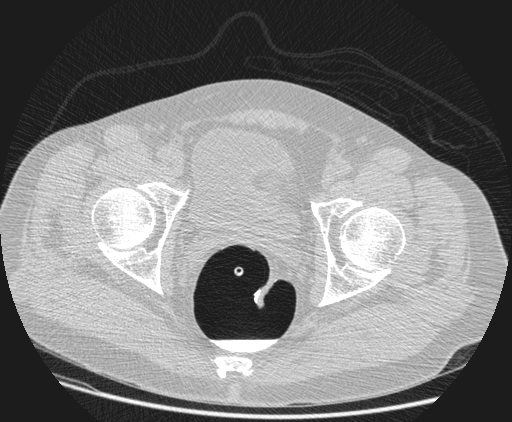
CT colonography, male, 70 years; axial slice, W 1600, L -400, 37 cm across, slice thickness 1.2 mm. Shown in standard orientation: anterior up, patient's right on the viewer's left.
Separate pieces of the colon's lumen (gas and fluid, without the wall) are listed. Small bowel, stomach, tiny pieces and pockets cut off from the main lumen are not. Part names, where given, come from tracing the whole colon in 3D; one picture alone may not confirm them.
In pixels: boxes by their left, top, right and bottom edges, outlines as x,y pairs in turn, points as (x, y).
The fluid lies against the posterior wall of the bowel, so the patient is supine (face up).
Level: about 14 cm below the iliac crests. The open lumen of the colon shows in one place.
1. Rectum, near the midline: (l=194, t=246, r=295, b=351); 4.3 cm wide; about 10% fluid, tagged bright, near 1140 HU, up to 10 mm deep, fluid at (l=211, t=338, r=277, b=351).